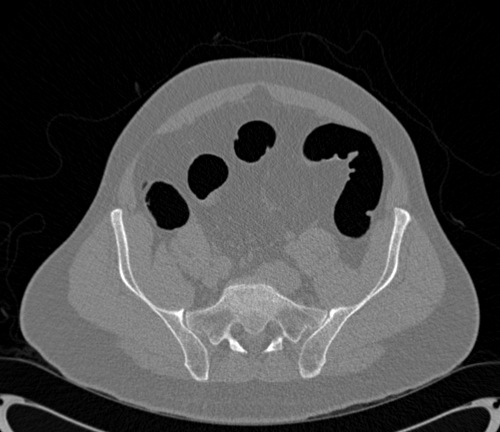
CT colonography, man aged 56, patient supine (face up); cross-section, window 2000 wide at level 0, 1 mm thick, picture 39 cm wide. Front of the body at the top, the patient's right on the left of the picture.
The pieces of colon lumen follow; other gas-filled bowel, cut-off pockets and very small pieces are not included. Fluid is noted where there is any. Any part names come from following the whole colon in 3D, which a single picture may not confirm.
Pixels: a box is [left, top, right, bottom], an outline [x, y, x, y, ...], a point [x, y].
The slice lies about 6 cm below the top of the iliac crests. Colon lumen: 4 pieces.
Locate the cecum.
On the patient's right, [146, 182, 188, 228], 2.6 cm wide.
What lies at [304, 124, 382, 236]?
Sigmoid colon near the descending colon, 2.7 cm wide.
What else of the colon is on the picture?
Sigmoid colon, on the patient's right, [188, 154, 227, 198], 2.7 cm wide.
Sigmoid colon, near the midline, [234, 121, 274, 161], 2.4 cm wide.